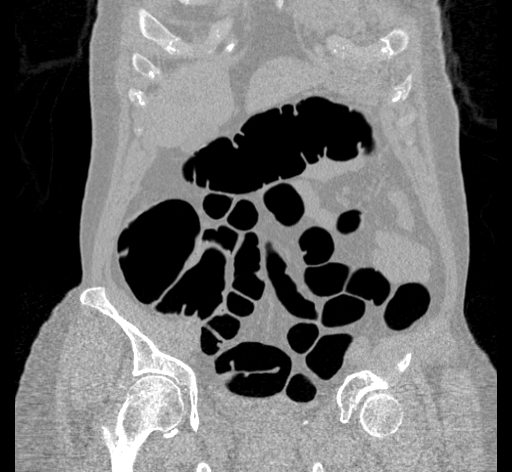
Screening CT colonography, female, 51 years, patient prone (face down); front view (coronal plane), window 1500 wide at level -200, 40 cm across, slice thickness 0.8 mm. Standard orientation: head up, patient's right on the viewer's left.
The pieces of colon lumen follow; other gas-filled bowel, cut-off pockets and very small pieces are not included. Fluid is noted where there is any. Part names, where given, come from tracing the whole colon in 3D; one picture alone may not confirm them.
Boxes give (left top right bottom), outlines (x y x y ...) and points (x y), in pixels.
The open lumen of the colon shows in 5 places.
1. Cecum-ascending junction, on the patient's right: (118 200 199 303); 5.0 cm wide.
2. Cecum, on the patient's right: outline (209 249 218 251 224 258 221 301 210 314 201 318 197 308 191 314 186 314 186 303 181 305 178 312 163 312 156 308 186 271 195 266); 3.3 cm wide.
3. Transverse colon, across the midline: outline (310 97 326 99 346 106 350 113 360 114 370 128 370 150 359 140 354 157 336 160 327 156 325 145 322 156 318 153 312 163 301 151 299 155 305 165 300 173 285 178 278 175 277 179 263 181 260 187 245 193 212 189 208 178 204 186 199 185 194 167 192 180 185 177 185 164 200 149 222 137 237 148 234 137 245 135 241 129 251 117 273 109 281 115 287 104 292 105 295 117 299 114 296 106); 4.6 cm wide.
4. Sigmoid colon, on the patient's left: outline (340 334 346 334 351 338 343 352 341 365 329 378 322 378 308 366 306 356 322 337); 2.5 cm wide.
5. Sigmoid colon, on the patient's left: (385 284 429 329); 2.7 cm wide.